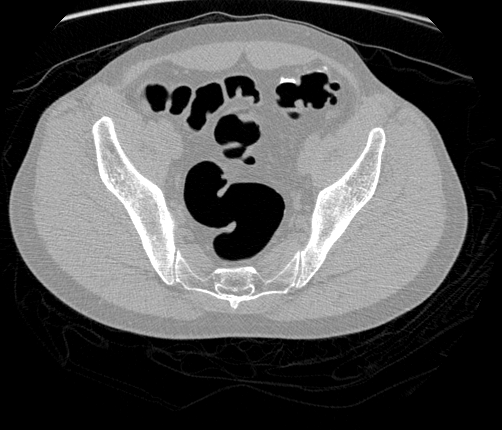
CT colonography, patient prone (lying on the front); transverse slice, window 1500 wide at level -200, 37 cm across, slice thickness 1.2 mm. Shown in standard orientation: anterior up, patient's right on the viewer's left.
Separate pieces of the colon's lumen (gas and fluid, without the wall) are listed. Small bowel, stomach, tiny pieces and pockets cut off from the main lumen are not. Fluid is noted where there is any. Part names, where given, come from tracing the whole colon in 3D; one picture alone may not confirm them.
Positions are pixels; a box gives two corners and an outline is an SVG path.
Height: about 9 cm below the top of the iliac crests. 3 separate pieces of colon lumen.
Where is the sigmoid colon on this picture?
Near the midline, outline M227 115H234L243 124L253 122L258 129L259 135L257 139L246 145L239 156L229 157L225 152L227 150L242 147L243 144L241 142L228 140L220 143L215 137V129L219 120Z, 1.9 cm wide; on the patient's left, x1=276 y1=73 x2=331 y2=107, 1.8 cm wide, about 5% fluid, contrast-tagged, about 920 HU, up to 6 mm deep, fluid at x1=280 y1=78 x2=296 y2=85.
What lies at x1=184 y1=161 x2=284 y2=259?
Rectum near the sigmoid colon, 3.7 cm wide.